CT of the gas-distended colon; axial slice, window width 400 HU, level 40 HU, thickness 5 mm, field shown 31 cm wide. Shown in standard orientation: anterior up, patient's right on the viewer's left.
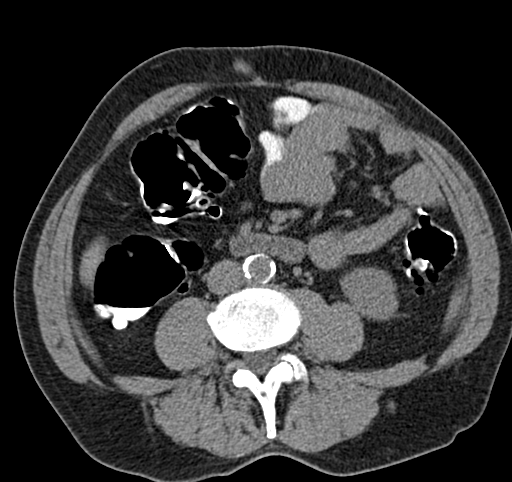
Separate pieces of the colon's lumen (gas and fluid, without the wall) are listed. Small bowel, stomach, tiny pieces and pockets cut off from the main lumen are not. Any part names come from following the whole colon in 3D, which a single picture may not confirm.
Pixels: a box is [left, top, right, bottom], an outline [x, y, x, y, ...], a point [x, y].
The fluid lies against the posterior wall of the bowel, so the patient is supine (face up).
Height: about 1 cm above the top of the iliac crests. The open lumen of the colon shows in 6 places.
1. Ascending colon near the right colic (hepatic) flexure, on the patient's right: outline [130, 238, 158, 242, 183, 274, 169, 291, 149, 304, 142, 315, 128, 319, 122, 328, 117, 328, 111, 309, 105, 307, 103, 313, 98, 309, 99, 303, 108, 305, 109, 302, 99, 295, 97, 280, 101, 267, 103, 274, 111, 269, 106, 259, 111, 248, 119, 247, 126, 260, 135, 257, 135, 250, 125, 243]; 3.2 cm wide; 15% of it is fluid, tagged (750 HU), fluid at [98, 303, 148, 328].
2. Transverse colon near the right colic (hepatic) flexure, on the patient's right: outline [155, 134, 171, 138, 173, 156, 184, 164, 197, 182, 195, 185, 188, 178, 182, 179, 181, 189, 188, 198, 179, 206, 161, 200, 151, 203, 144, 196, 145, 184, 136, 170, 134, 155, 138, 147, 147, 145, 151, 141, 150, 137]; 2.5 cm wide; gas, with bright residue at its wall.
3. Ascending colon near the right colic (hepatic) flexure, on the patient's right: [176, 243, 200, 267]; 1.1 cm wide; gas, with bright residue at its wall.
4. Transverse colon, near the midline: outline [199, 108, 212, 110, 236, 123, 247, 140, 248, 148, 244, 153, 229, 151, 224, 159, 239, 164, 238, 171, 243, 175, 223, 170, 206, 153, 201, 139, 196, 134, 184, 135, 179, 130, 178, 122, 181, 117]; 2.3 cm wide; filled with gas.
5. Transverse colon, on the patient's right: outline [184, 147, 194, 154, 210, 171, 216, 173, 222, 179, 222, 184, 220, 188, 215, 189, 205, 181, 196, 164, 188, 157, 188, 152]; 0.8 cm wide; no fluid.
6. Descending colon, on the patient's left: outline [416, 227, 418, 229, 424, 228, 435, 230, 442, 234, 444, 249, 448, 259, 446, 262, 438, 266, 427, 257, 417, 255, 413, 251, 409, 241, 416, 231]; 1.7 cm wide; gas, with bright residue at its wall.
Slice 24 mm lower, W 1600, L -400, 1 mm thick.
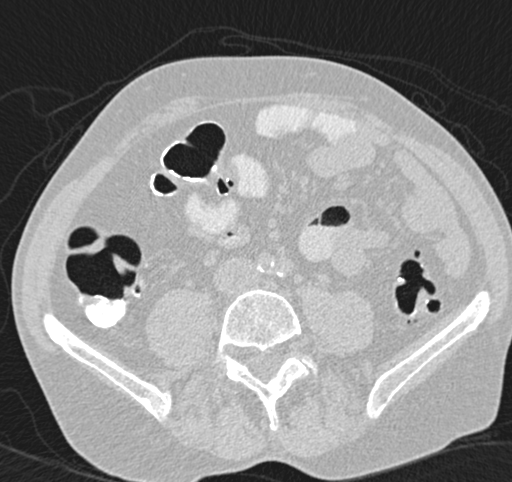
5 separate pieces of colon lumen.
1. Ascending colon, on the patient's right: outline [113, 236, 130, 239, 140, 254, 135, 264, 115, 252, 110, 254, 118, 274, 123, 276, 132, 272, 134, 277, 130, 284, 121, 288, 125, 302, 122, 316, 113, 325, 102, 327, 90, 319, 88, 302, 69, 277, 67, 260, 70, 256, 92, 256, 100, 252]; 2.5 cm wide; 30% of it is fluid, contrast-tagged, about 1030 HU, up to 21 mm deep, fluid at [82, 293, 125, 327].
2. Ascending colon, on the patient's right: [69, 228, 96, 247]; 1.0 cm wide; filled with gas.
3. Transverse colon near the right colic (hepatic) flexure, on the patient's right: [155, 175, 175, 192]; 0.8 cm wide; gas-filled; some tagged residue lies along the wall.
4. Transverse colon, on the patient's right: outline [204, 124, 217, 126, 222, 131, 224, 138, 207, 173, 202, 176, 182, 175, 167, 167, 164, 158, 169, 150, 178, 144, 192, 147, 193, 145, 187, 138, 198, 126]; 1.9 cm wide; gas, with bright residue at its wall.
5. Junction of the sigmoid and descending colon, on the patient's left: outline [409, 260, 418, 264, 422, 270, 420, 273, 421, 277, 430, 282, 434, 290, 431, 293, 421, 285, 416, 292, 413, 308, 408, 313, 403, 311, 399, 306, 396, 290, 399, 286, 402, 286, 407, 282, 406, 279, 401, 276, 401, 270, 402, 265]; 1.2 cm wide; gas-filled; some tagged residue lies along the wall.
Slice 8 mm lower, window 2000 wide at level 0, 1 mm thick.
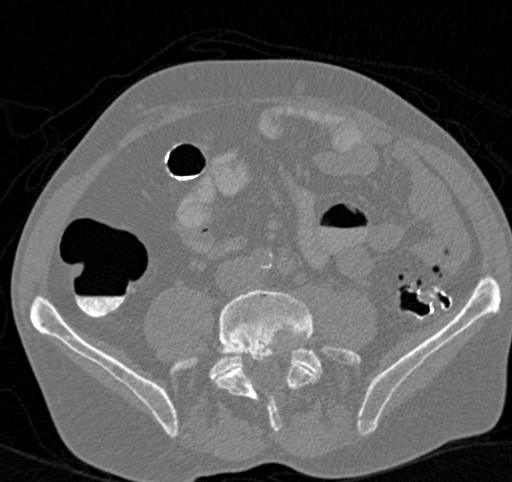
Colon lumen: 3 pieces.
1. Ascending colon, on the patient's right: outline [79, 219, 133, 235, 146, 253, 145, 268, 137, 278, 127, 281, 121, 303, 101, 316, 88, 315, 76, 299, 75, 279, 82, 274, 84, 262, 70, 263, 61, 255, 62, 237, 67, 227]; 3.4 cm wide; about 15% fluid, contrast-tagged, about 770 HU, up to 14 mm deep, fluid at [76, 294, 124, 316].
2. Transverse colon, on the patient's right: [168, 145, 204, 175]; 1.8 cm wide; gas-filled; some tagged residue lies along the wall.
3. Junction of the sigmoid and descending colon, on the patient's left: [401, 291, 428, 314]; 0.9 cm wide; gas, with bright residue at its wall.